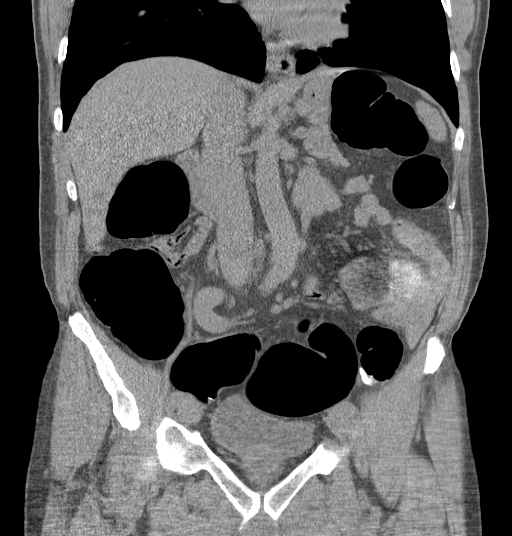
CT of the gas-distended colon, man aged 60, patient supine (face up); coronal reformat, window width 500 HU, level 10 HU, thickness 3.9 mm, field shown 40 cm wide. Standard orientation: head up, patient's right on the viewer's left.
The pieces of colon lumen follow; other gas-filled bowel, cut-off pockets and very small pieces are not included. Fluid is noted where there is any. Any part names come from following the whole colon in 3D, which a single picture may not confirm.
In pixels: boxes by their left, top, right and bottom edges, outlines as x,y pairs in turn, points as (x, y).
Colon lumen: 7 pieces.
| Part | Side | Place | Width | Content |
| --- | --- | --- | --- | --- |
| ascending colon | on the patient's right | (l=81, t=250, r=181, b=358) | 5.8 cm | gas |
| hepatic flexure | on the patient's right | (l=108, t=162, r=188, b=237) | 4.1 cm | gas |
| sigmoid colon | on the patient's right | (l=172, t=335, r=253, b=397) | 3.8 cm | gas |
| sigmoid colon | on the patient's left | (l=249, t=326, r=355, b=415) | 5.3 cm | gas |
| descending colon running into the splenic flexure | on the patient's left | (l=332, t=73, r=426, b=154) | 3.6 cm | gas |
| sigmoid colon near the descending colon | on the patient's left | (l=358, t=328, r=401, b=379) | 2.1 cm | gas-filled; some tagged residue lies along the wall |
| descending colon | on the patient's left | (l=394, t=157, r=447, b=206) | 3.2 cm | gas |